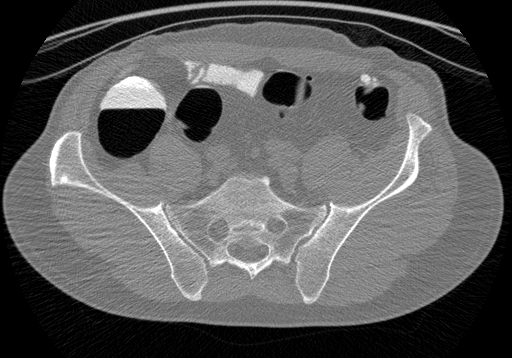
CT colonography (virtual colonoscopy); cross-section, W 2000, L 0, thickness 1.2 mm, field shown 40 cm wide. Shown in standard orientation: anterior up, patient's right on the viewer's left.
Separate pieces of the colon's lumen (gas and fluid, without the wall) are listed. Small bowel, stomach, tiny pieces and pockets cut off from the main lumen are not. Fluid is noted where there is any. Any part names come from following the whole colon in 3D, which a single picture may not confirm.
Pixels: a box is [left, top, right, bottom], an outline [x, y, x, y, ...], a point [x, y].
Position: prone (face down), as the fluid layers on the anterior side.
Height: about 7 cm below the top of the iliac crests. The open lumen of the colon shows in 4 places.
Cecum near the ascending colon, on the patient's right, at [98, 76, 165, 156]: 4.8 cm wide, fluid fills about 40%, tagged bright, near 740 HU, up to 29 mm deep, fluid at [100, 76, 165, 112]. Sigmoid colon, on the patient's right, at outline [199, 85, 206, 85, 209, 90, 216, 92, 220, 99, 221, 108, 218, 119, 207, 130, 210, 132, 198, 141, 188, 137, 184, 130, 189, 129, 190, 126, 180, 119, 176, 112, 185, 96, 191, 90, 197, 89]: 3.1 cm wide, gas, with bright residue at its wall. Sigmoid colon, near the midline, at [263, 73, 298, 105]: 2.2 cm wide. Sigmoid colon, on the patient's left, at [356, 87, 387, 119]: 1.6 cm wide.